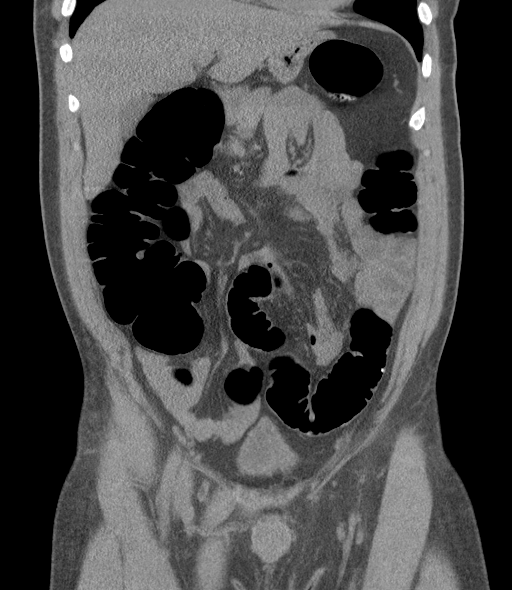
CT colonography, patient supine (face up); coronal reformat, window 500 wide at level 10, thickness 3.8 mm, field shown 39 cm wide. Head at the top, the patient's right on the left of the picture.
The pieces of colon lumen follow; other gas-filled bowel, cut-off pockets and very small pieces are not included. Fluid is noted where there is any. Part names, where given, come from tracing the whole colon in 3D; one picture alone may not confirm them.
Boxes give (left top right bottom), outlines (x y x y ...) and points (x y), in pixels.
Colon lumen: 7 pieces.
| Part | Side | Place | Width |
| --- | --- | --- | --- |
| stretch from the hepatic flexure to the cecum | on the patient's right | outline (184 89 193 89 206 110 202 91 219 105 222 123 210 156 198 165 183 154 192 172 178 182 144 169 148 184 171 186 173 200 153 201 163 211 155 216 126 210 137 223 157 229 154 237 140 237 145 245 133 252 138 261 165 242 177 257 172 270 189 262 204 277 198 300 188 301 201 325 199 338 186 351 180 343 175 353 167 353 136 337 140 311 129 322 110 313 104 293 109 284 100 282 95 266 110 256 92 257 90 245 97 242 89 233 92 225 106 224 94 219 106 215 95 209 101 195 132 198 116 174 122 165 140 168 123 160 132 140 145 144 140 124 156 105) | 4.5 cm |
| sigmoid colon | near the midline | (227 370 259 399) | 1.8 cm |
| sigmoid colon | near the midline | outline (253 267 264 270 268 275 269 289 265 294 247 294 244 298 257 308 250 312 251 316 263 314 263 319 269 324 265 327 266 333 273 329 278 331 280 342 270 347 250 344 237 334 233 325 234 318 229 309 229 295 236 287 235 281 240 275 250 275) | 2.1 cm |
| sigmoid colon | on the patient's left | outline (280 361 289 362 306 374 308 380 306 392 295 401 296 406 306 401 301 412 303 418 307 413 307 429 305 430 299 424 293 426 285 422 268 400 268 391 276 385 279 379 276 373 283 365 278 364) | 2.2 cm |
| transverse colon | on the patient's left | (310 41 380 91) | 3.5 cm |
| sigmoid colon near the descending colon | on the patient's left | outline (361 311 370 313 388 327 387 344 381 355 383 364 378 367 380 375 374 384 365 386 370 395 361 396 364 404 358 411 326 430 315 430 317 415 313 397 321 382 331 378 344 355 353 360 365 357 362 350 352 346 354 317) | 3.3 cm |
| descending colon | on the patient's left | outline (398 156 409 161 395 171 401 175 410 175 406 180 414 185 414 200 407 205 394 205 384 212 399 214 404 211 413 220 413 226 404 228 397 225 384 230 373 222 381 212 367 210 360 196 363 191 370 189 364 184 365 175 370 171 380 172 382 162) | 2.7 cm |